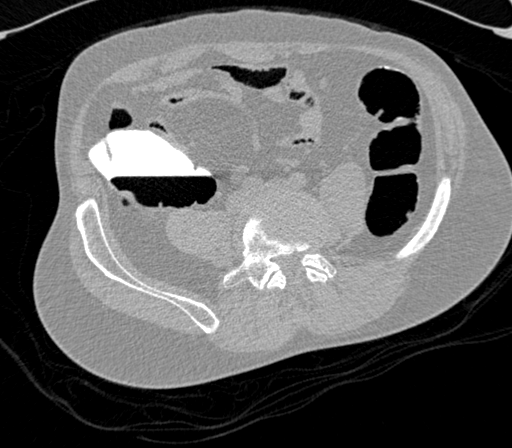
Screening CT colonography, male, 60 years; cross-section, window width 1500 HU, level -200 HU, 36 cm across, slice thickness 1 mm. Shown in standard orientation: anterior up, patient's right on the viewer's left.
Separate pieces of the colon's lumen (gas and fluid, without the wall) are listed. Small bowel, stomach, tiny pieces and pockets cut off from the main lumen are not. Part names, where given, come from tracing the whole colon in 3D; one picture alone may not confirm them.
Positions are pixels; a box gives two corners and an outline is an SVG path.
Position: prone (face down), as the fluid layers on the anterior side.
The slice lies about 3 cm below the top of the iliac crests. Colon lumen: 4 pieces.
1. Colonic loop, on the patient's right: x1=110 y1=129 x2=215 y2=206; 4.4 cm wide; 60% of it is fluid, tagged bright, near 940 HU, up to 36 mm deep, fluid at x1=110 y1=129 x2=209 y2=178.
2. Colonic loop, on the patient's left: x1=359 y1=69 x2=418 y2=121; 2.8 cm wide; gas-filled, no fluid.
3. Colonic loop, on the patient's left: x1=366 y1=174 x2=417 y2=235; 2.9 cm wide; no fluid.
4. Colonic loop, on the patient's left: x1=370 y1=123 x2=420 y2=169; 2.6 cm wide; gas only.
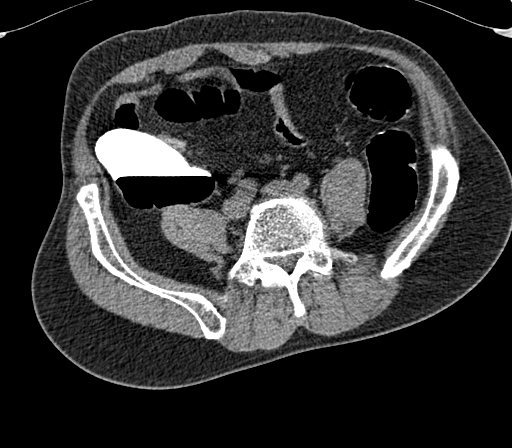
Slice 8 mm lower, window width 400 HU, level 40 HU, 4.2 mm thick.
6 separate pieces of colon lumen.
1. Colonic loop, on the patient's right: x1=116 y1=128 x2=212 y2=206; 4.4 cm wide; 55% of it is fluid, tagged (940 HU), up to 38 mm deep, fluid at x1=116 y1=128 x2=209 y2=180.
2. Colonic loop, on the patient's right: x1=158 y1=92 x2=197 y2=118; 1.8 cm wide; gas only.
3. Colonic loop, on the patient's right: x1=196 y1=91 x2=221 y2=114; 1.4 cm wide; gas only.
4. Colonic loop, on the patient's right: x1=226 y1=94 x2=237 y2=110; 0.7 cm wide; gas-filled, no fluid.
5. Colonic loop, on the patient's left: x1=351 y1=68 x2=407 y2=119; 2.8 cm wide; filled with gas.
6. Colonic loop, on the patient's left: x1=367 y1=131 x2=415 y2=228; 3.0 cm wide; no fluid.
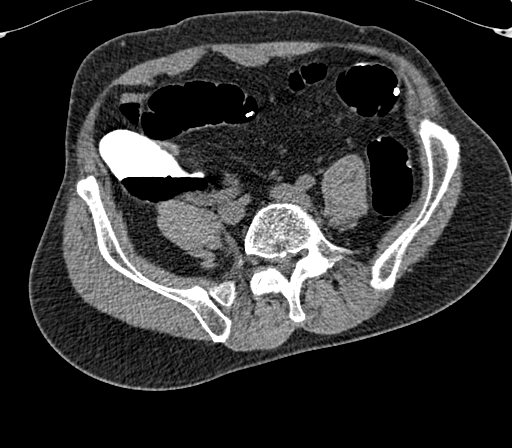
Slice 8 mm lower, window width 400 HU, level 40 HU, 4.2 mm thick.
5 separate pieces of colon lumen.
1. Colonic loop, on the patient's right: outline M122 130L152 139L184 173L200 174L201 186L183 188L155 200L131 191L121 177Z; 3.6 cm wide; 65% of it is fluid, tagged bright, near 950 HU, up to 36 mm deep, fluid at x1=121 y1=130 x2=201 y2=180.
2. Colonic loop, on the patient's right: outline M198 82L212 84L217 90L220 86H234L242 94L239 100L241 108L244 109L248 101L253 107L243 119L223 118L217 122L180 127L165 137L150 135L144 127L145 115L162 117L150 106L151 98L163 88L185 89L187 84Z; 2.9 cm wide; gas only.
3. Colonic loop, on the patient's left: x1=302 y1=66 x2=322 y2=81; 0.9 cm wide; filled with gas.
4. Colonic loop, on the patient's left: x1=342 y1=66 x2=395 y2=115; 2.6 cm wide; gas-filled; some tagged residue lies along the wall.
5. Colonic loop, on the patient's left: x1=368 y1=139 x2=411 y2=213; 2.7 cm wide; filled with gas.